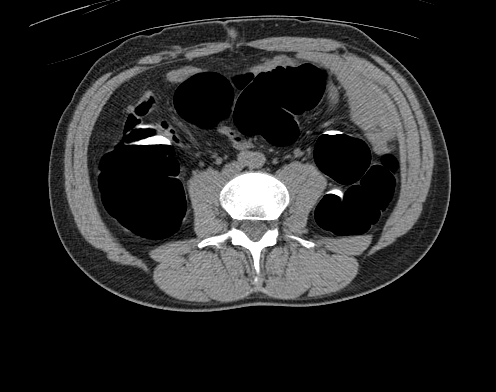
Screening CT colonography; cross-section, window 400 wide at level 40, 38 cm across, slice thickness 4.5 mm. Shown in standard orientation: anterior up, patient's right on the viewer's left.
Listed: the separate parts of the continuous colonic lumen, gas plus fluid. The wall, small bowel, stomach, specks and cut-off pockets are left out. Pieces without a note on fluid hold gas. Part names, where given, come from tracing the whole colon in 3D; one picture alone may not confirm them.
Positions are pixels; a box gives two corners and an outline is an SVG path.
The fluid lies against the front wall of the bowel, so the patient is prone (face down).
The slice lies about 4 cm above the top of the iliac crests. 5 separate pieces of colon lumen.
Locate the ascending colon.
On the patient's right, x1=99 y1=136 x2=185 y2=237, 4.4 cm wide, 5% of it is fluid, contrast-tagged, about 1330 HU, up to 8 mm deep, fluid at x1=138 y1=136 x2=168 y2=145.
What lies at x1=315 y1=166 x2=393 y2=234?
Descending colon, 2.5 cm wide, gas, with bright residue at its wall.
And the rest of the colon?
Sigmoid colon, on the patient's right, x1=174 y1=73 x2=231 y2=120, 3.0 cm wide.
Sigmoid colon, near the midline, outline M308 64L318 71L323 84L317 102L307 108L299 100L302 109L299 113L277 102L272 103L295 123L289 135L273 139L235 123L234 112L240 96L260 74L268 72L273 76V70L278 68L296 69Z, 3.0 cm wide.
Sigmoid colon, on the patient's left, x1=314 y1=135 x2=369 y2=183, 3.2 cm wide, gas, with bright residue at its wall.